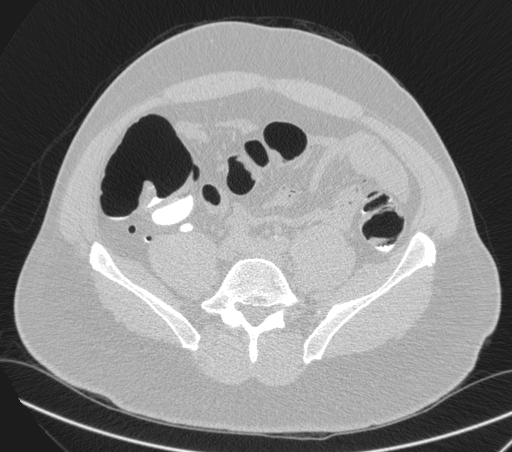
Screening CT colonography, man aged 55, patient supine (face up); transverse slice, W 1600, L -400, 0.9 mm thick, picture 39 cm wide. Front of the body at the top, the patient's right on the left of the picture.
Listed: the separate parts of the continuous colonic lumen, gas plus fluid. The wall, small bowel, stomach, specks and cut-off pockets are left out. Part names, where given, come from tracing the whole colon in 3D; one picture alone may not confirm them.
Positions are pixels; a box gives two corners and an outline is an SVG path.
Height: about 3 cm below the iliac crests. 6 separate pieces of colon lumen.
Cecum near the ascending colon, on the patient's right, at outline M149 115L167 121L198 174L194 178L191 168L184 181L157 204L154 183L144 179L137 204L130 212L107 214L101 203L106 167L129 128Z: 4.5 cm wide, under 5% fluid, tagged (630 HU), up to 7 mm deep, fluid at x1=155 y1=196 x2=161 y2=204. Sigmoid colon, near the midline, at outline M232 157H234L233 159L236 162L242 165L243 169L249 174L250 179L253 181L251 187L247 191L242 193L234 192L228 185V175L230 170L229 159Z: 1.8 cm wide, filled with gas. Sigmoid colon, near the midline, at outline M251 141H257L264 149L267 160L263 165L257 163L248 153L245 144Z: 1.2 cm wide, filled with gas. Sigmoid colon, near the midline, at x1=264 y1=122 x2=305 y2=159: 2.3 cm wide, no fluid. Sigmoid-descending junction, on the patient's left, at x1=363 y1=212 x2=402 y2=251: 2.3 cm wide, part gas, part fluid. Sigmoid-descending junction, on the patient's left, at x1=365 y1=196 x2=386 y2=210: 0.4 cm wide, no fluid.